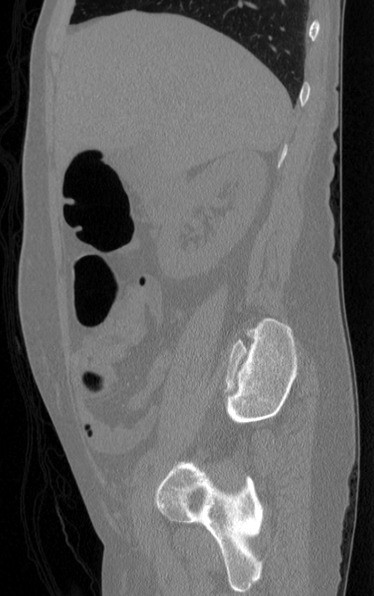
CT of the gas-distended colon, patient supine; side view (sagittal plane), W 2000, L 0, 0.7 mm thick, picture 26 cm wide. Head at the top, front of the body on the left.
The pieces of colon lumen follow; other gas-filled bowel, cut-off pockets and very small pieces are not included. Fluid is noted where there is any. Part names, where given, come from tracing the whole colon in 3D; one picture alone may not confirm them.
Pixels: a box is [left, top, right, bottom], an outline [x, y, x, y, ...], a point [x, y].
The plane lies 6 cm right of the midline. 2 separate pieces of colon lumen.
1. Stretch from the hepatic flexure to the cecum-ascending junction: [63, 151, 133, 250]; 3.8 cm wide.
2. Transverse colon: [75, 256, 116, 325]; 2.8 cm wide.